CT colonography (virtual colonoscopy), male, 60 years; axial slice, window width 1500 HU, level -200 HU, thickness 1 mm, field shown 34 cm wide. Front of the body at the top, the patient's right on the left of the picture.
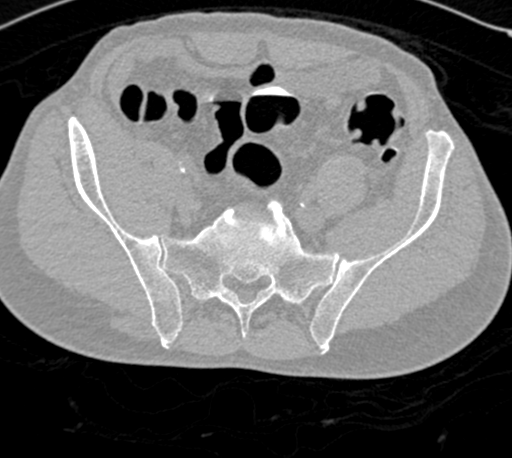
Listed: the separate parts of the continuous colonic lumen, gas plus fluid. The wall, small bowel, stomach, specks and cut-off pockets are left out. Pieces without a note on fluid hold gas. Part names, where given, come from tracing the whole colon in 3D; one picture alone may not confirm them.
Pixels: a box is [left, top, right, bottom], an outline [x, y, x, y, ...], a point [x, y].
Position: prone (face down), as the fluid layers on the anterior side.
Level: about 6 cm below the top of the iliac crests. The open lumen of the colon shows in 3 places.
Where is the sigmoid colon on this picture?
Near the midline, [233, 143, 280, 185], 2.2 cm wide; near the midline, [246, 88, 298, 131], 2.1 cm wide, about 15% fluid, tagged bright, near 960 HU, up to 7 mm deep, fluid at [256, 88, 291, 97]; on the patient's left, [349, 95, 394, 144], 2.1 cm wide.